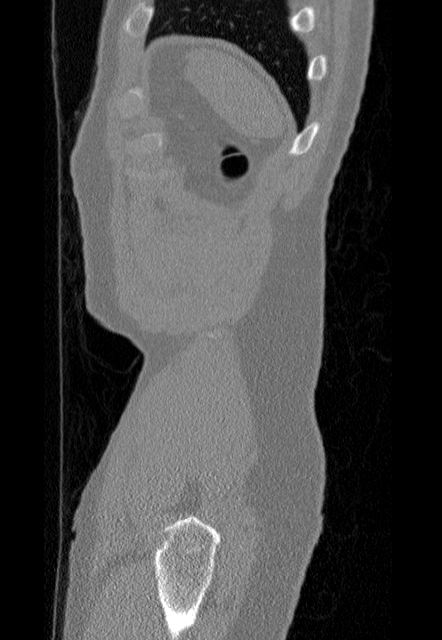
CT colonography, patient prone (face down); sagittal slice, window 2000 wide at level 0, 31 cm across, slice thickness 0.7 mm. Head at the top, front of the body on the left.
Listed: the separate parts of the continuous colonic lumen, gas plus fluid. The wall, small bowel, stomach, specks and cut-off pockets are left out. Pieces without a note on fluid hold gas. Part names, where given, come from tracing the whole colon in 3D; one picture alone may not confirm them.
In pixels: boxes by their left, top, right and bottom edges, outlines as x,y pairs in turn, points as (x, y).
The plane lies 14 cm left of the midline. One piece of colon lumen.
| Part | Place | Width |
| --- | --- | --- |
| descending colon | (l=222, t=155, r=247, b=176) | 1.4 cm |